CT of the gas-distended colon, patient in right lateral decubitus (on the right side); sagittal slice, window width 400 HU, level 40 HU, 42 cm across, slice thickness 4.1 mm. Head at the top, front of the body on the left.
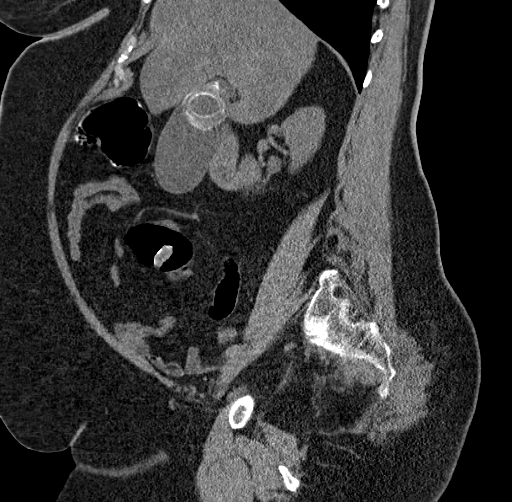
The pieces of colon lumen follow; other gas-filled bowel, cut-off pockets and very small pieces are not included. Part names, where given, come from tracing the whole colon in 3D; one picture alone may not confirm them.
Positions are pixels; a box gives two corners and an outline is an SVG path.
The plane lies 5 cm right of the midline. The open lumen of the colon shows in 2 places.
1. Transverse colon running into the hepatic flexure: outline M118 100L134 101L131 102L145 114V122L139 129L147 132L149 139L141 159L132 164L111 158L95 129L87 143L84 140L81 143V140L75 138V129L89 110H98Z; 3.5 cm wide; a trace of fluid.
2. Cecum: outline M147 225L158 226L179 235L188 245L187 260L176 267H162L174 254V245L171 243L162 244L154 252L151 258L152 261L146 260L141 256L131 243L130 235L132 231Z; 2.3 cm wide; gas-filled; some tagged residue lies along the wall.